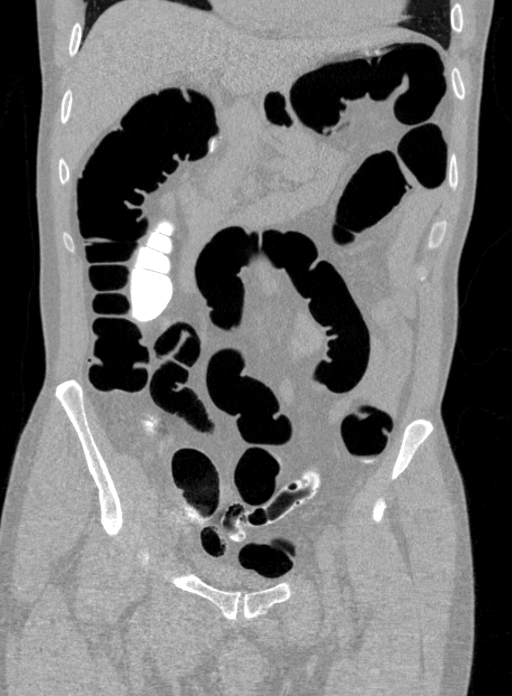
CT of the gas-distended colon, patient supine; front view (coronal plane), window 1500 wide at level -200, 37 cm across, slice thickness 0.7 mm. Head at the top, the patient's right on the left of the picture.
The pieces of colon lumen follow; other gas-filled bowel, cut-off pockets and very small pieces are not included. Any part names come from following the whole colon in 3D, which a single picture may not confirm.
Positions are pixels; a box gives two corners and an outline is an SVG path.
The open lumen of the colon shows in 14 places.
1. Colon, on the patient's right: outline M173 88L188 103L192 101L188 91L205 97L212 106L217 129L206 141L204 155L189 159L187 152L182 159L174 152L171 158L177 165L170 172L161 171L165 179L157 181L154 189L134 187L135 193L143 198L140 204L122 200L128 209H140L135 218L137 223L143 219L146 222L127 259L90 262L87 246L115 242L107 237L81 234L79 179L103 139L123 130V117L137 102Z; 4.5 cm wide; gas only.
2. Colon, on the patient's right: x1=89 y1=265 x2=127 y2=290; 1.8 cm wide; no fluid.
3. Colon, on the patient's right: x1=89 y1=318 x2=147 y2=391; 3.0 cm wide; no fluid.
4. Colon, on the patient's right: x1=93 y1=294 x2=128 y2=313; 1.4 cm wide; gas-filled, no fluid.
5. Colon, on the patient's right: x1=131 y1=223 x2=172 y2=320; 2.9 cm wide; filled with fluid, tagged (1120 HU).
6. Colon, near the midline: outline M230 227H239L248 236L254 233L257 251L250 253L247 262L235 274L243 291L240 316L237 324L224 328L212 320L214 309L199 288L195 269L206 245L216 234Z; 2.9 cm wide; gas-filled, no fluid.
7. Colon, near the midline: outline M223 350L235 351L240 356V377L256 380L269 389L278 406L272 419L275 421L282 415L290 427L285 441L245 440L237 421L241 413L231 414L213 401L207 385L208 367L212 357Z; 2.7 cm wide; no fluid.
8. Colon, near the midline: x1=235 y1=448 x2=278 y2=504; 2.8 cm wide; gas only.
9. Colon, near the midline: x1=239 y1=544 x2=291 y2=576; 2.1 cm wide; gas-filled, no fluid.
10. Colon, on the patient's left: outline M268 231L295 232L307 237L316 251L307 270L312 271L322 261L330 264L358 310L367 330L368 353L363 373L349 390L332 391L317 378L316 370L322 361L328 364L333 359L328 355V342L339 336L336 332L327 334L333 327L316 320L309 307L312 299L304 297L285 267L276 266L262 250L263 234Z; 2.9 cm wide; gas-filled, no fluid.
11. Colon, on the patient's left: outline M406 44L432 48L442 65L445 90L428 118L410 124L397 118L395 104L410 87L409 76L404 72L400 83L384 99H373L368 91L354 99L342 95L339 102L344 109L338 111L337 121L324 124L321 132L300 119L291 102L292 87L300 77L330 64L355 59H364L370 65L372 58L377 57L378 64L384 55Z; 3.4 cm wide; no fluid.
12. Colon, on the patient's left: outline M385 151L395 158L406 182L403 186L405 190L398 202L375 223L359 231L346 228L352 235L351 240L337 241L333 231L338 224V205L346 187L369 157Z; 3.6 cm wide; no fluid.
13. Colon, on the patient's left: x1=342 y1=407 x2=391 y2=454; 2.5 cm wide; gas only.
14. Colon, on the patient's left: x1=398 y1=124 x2=445 y2=187; 3.1 cm wide; gas-filled, no fluid.